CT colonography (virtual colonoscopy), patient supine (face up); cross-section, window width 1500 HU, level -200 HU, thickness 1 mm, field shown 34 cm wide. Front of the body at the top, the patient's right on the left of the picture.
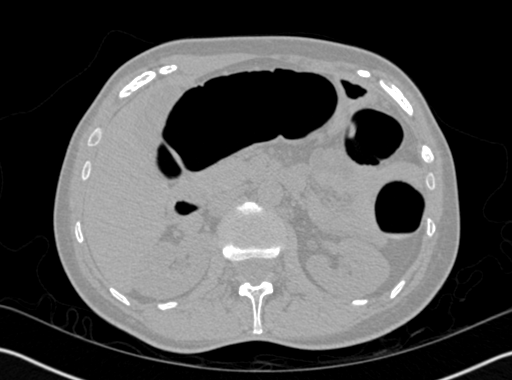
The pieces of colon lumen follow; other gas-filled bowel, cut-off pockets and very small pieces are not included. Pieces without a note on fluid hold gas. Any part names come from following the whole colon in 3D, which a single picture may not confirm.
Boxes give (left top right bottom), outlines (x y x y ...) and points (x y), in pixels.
Height: about 11 cm above the iliac crests. The open lumen of the colon shows in 4 places.
1. Ascending colon near the right colic (hepatic) flexure, on the patient's right: outline (162 145 168 151 180 170 179 173 175 176 166 175 159 166 158 150); 1.1 cm wide.
2. Transverse colon running into the right colic (hepatic) flexure, across the midline: outline (276 69 325 78 336 95 331 115 303 136 288 138 279 133 201 169 187 168 163 136 168 117 181 97 214 78 243 72 273 73); 5.0 cm wide.
3. Transverse colon, on the patient's left: (345 109 402 164); 3.0 cm wide.
4. Descending colon, on the patient's left: (375 182 423 239); 3.1 cm wide; 5% of it is fluid, not tagged, about 80 HU, up to 5 mm deep, fluid at (388 232 410 239).